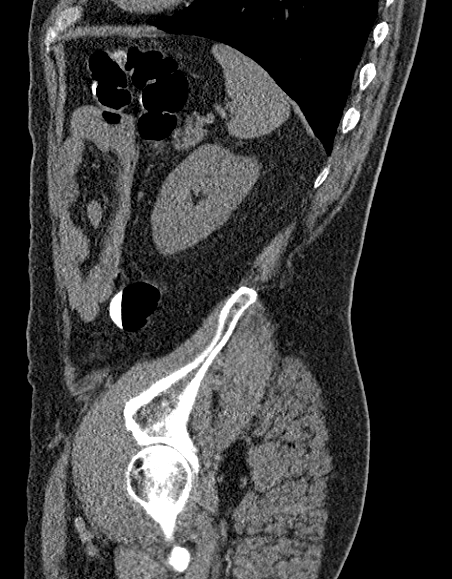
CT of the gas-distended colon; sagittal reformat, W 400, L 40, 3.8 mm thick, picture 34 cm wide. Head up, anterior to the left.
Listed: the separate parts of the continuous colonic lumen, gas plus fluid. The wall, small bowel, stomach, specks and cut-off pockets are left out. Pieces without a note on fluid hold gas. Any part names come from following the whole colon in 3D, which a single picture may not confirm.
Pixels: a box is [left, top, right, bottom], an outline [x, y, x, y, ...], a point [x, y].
The fluid lies against the front wall of the bowel, so the patient is prone (lying on the front).
The plane lies 9 cm left of the midline. 3 separate pieces of colon lumen.
1. Colon: outline [101, 53, 114, 63, 123, 74, 125, 84, 116, 84, 113, 87, 118, 91, 126, 91, 129, 100, 117, 107, 103, 103, 99, 96, 93, 93, 93, 84, 100, 81, 93, 77, 94, 71, 90, 64, 91, 58]; 1.8 cm wide; about 5% fluid, tagged bright, near 510 HU, up to 5 mm deep, fluid at [93, 83, 99, 93].
2. Colon: [110, 285, 158, 329]; 2.7 cm wide; about 25% fluid, tagged bright, near 710 HU, up to 11 mm deep, fluid at [110, 291, 123, 327].
3. Colon: outline [132, 51, 141, 56, 156, 54, 160, 61, 173, 61, 174, 68, 168, 75, 172, 76, 178, 71, 186, 83, 186, 96, 181, 106, 172, 110, 162, 108, 159, 112, 163, 117, 172, 117, 174, 122, 167, 134, 158, 139, 147, 138, 139, 127, 142, 117, 150, 114, 144, 104, 144, 90, 154, 85, 158, 79, 155, 76, 149, 77, 142, 86, 135, 84, 133, 77, 136, 66, 134, 64, 126, 67]; 2.4 cm wide.